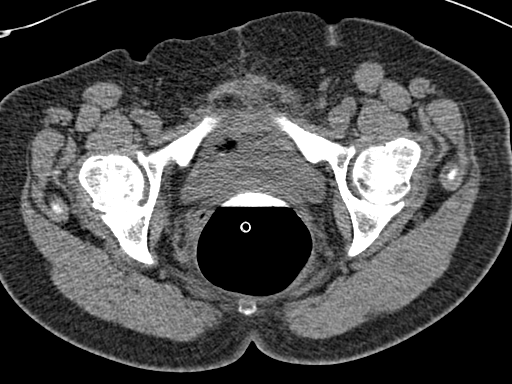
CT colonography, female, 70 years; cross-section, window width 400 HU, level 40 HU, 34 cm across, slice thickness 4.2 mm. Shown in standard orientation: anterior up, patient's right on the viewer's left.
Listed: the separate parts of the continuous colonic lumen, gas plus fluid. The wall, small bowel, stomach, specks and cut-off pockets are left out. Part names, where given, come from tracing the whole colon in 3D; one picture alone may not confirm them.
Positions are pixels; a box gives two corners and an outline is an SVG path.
Patient prone: fluid settles along the anterior wall.
Level: about 14 cm below the top of the iliac crests. Colon lumen: one piece.
1. Rectum, near the midline: x1=198 y1=194 x2=310 y2=293; 6.5 cm wide; fluid fills about 10%, contrast-tagged, about 380 HU, up to 11 mm deep, fluid at x1=219 y1=194 x2=289 y2=209.